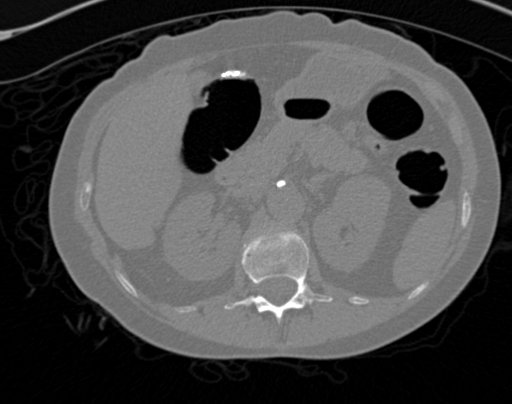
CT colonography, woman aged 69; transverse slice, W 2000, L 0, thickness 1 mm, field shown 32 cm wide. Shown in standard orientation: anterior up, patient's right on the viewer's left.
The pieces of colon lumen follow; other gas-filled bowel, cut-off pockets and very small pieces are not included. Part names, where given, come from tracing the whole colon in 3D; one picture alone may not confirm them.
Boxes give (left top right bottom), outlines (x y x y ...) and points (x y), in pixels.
The fluid lies against the anterior wall of the bowel, so the patient is prone (face down).
The slice lies about 10 cm above the iliac crests. Colon lumen: 3 pieces.
Transverse colon, on the patient's right, at outline (226 67 246 70 255 78 259 115 252 131 238 147 225 146 224 158 211 156 213 167 197 172 184 160 184 133 192 112 209 104 210 92 204 89): 3.2 cm wide, about 10% fluid, tagged (290 HU), up to 10 mm deep, fluid at (213 67 256 82). Left colic (splenic) flexure, on the patient's left, at (367 91 422 139): 2.9 cm wide, filled with gas. Descending colon running into the left colic (splenic) flexure, on the patient's left, at (397 151 446 207): 2.3 cm wide, no fluid.